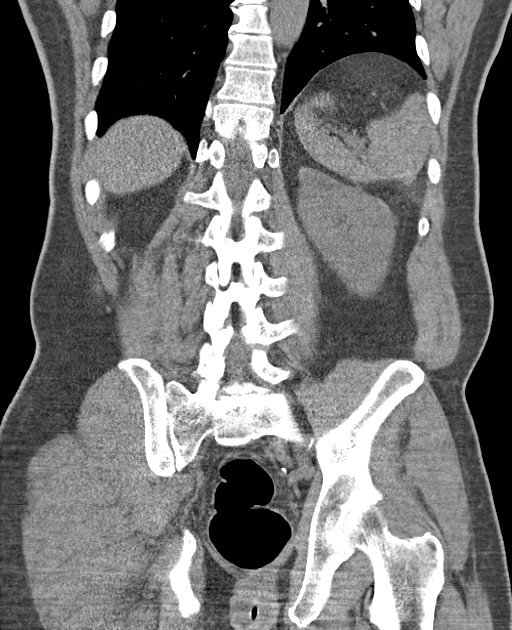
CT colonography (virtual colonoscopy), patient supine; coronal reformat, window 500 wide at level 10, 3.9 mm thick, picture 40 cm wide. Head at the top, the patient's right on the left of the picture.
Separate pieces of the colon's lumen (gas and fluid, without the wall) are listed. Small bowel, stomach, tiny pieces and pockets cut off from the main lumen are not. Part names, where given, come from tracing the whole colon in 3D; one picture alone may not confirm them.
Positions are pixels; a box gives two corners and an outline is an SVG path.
Colon lumen: one piece.
1. Rectum, near the midline: x1=210 y1=461 x2=289 y2=567; 4.3 cm wide; gas only.